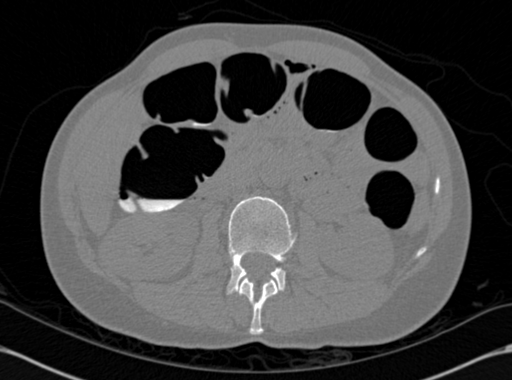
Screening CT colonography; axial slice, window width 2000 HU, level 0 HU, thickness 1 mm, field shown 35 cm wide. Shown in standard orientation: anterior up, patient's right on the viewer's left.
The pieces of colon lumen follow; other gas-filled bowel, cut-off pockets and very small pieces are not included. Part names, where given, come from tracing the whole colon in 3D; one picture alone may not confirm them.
Boxes give (left top right bottom), outlines (x y x y ...) and points (x y), in pixels.
Position: supine, as the fluid layers on the posterior side.
Height: about 6 cm above the iliac crests. 6 separate pieces of colon lumen.
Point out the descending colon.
On the patient's left, (366 171 413 227), 3.1 cm wide, no fluid.
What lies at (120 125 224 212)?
Ascending colon near the right colic (hepatic) flexure, 3.8 cm wide, 10% of it is fluid, contrast-tagged, about 740 HU, up to 11 mm deep, fluid at (120 197 129 211) and (138 197 185 212).
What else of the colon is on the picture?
Right colic (hepatic) flexure, on the patient's right, (144 63 216 126), 3.5 cm wide, a little fluid, tagged bright, near 560 HU, up to 4 mm deep, fluid at (194 121 206 126).
Transverse colon, near the midline, (221 53 285 121), 3.2 cm wide, gas only.
Transverse colon, on the patient's left, (303 69 369 132), 3.9 cm wide, gas only.
Transverse colon near the left colic (splenic) flexure, on the patient's left, (365 108 416 160), 3.2 cm wide, filled with gas.